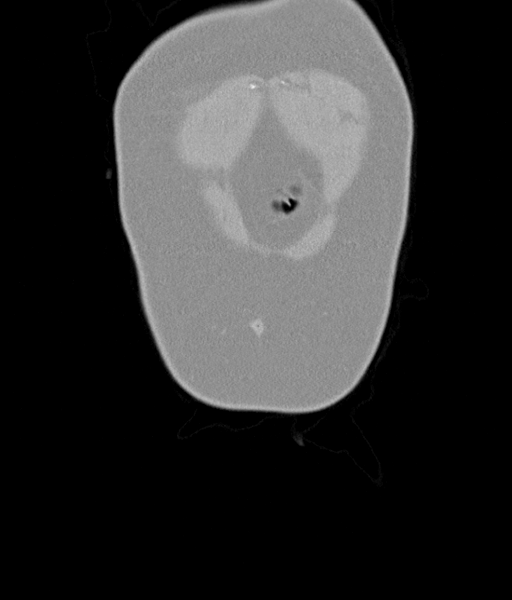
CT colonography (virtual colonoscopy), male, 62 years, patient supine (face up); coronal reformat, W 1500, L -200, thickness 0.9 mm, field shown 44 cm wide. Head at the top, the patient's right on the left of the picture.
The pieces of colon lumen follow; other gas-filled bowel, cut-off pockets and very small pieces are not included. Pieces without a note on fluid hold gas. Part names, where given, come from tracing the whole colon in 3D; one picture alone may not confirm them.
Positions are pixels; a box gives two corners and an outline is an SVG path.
One piece of colon lumen.
1. Transverse colon, near the midline: x1=283 y1=199 x2=295 y2=210; 0.4 cm wide.